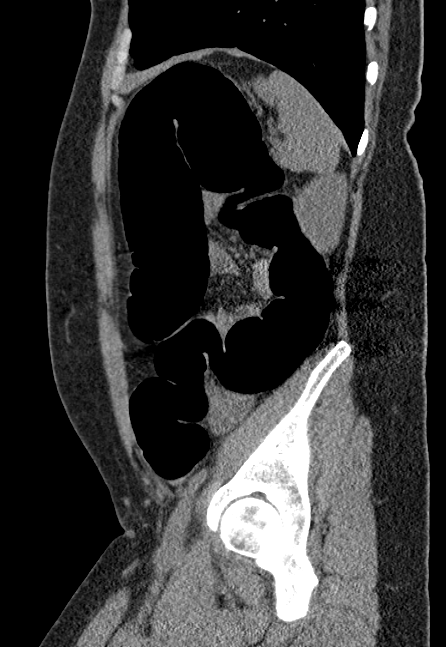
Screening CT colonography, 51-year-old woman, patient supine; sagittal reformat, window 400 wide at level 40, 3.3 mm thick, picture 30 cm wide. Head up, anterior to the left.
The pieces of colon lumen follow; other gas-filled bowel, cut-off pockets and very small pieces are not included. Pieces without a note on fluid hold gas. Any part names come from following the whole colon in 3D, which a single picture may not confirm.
In pixels: boxes by their left, top, right and bottom edges, outlines as x,y pairs in turn, points as (x, y).
The plane lies 9 cm left of the midline. Colon lumen: 2 pieces.
1. Colonic loop: outline (180,65,214,69,233,85,254,117,266,156,281,178,276,186,255,192,244,185,229,191,204,185,180,142,182,123,176,116,170,117,172,143,199,194,207,271,202,294,192,311,159,338,140,328,142,337,135,330,134,326,139,327,129,306,134,295,132,277,141,267,134,263,136,250,128,240,122,205,121,131,139,93); 5.2 cm wide.
2. Colonic loop: outline (275,196,289,201,298,233,329,274,324,330,289,373,262,390,225,384,210,352,201,349,198,386,204,409,195,420,174,420,203,430,207,446,187,470,164,475,140,445,131,399,146,381,183,386,160,374,156,356,193,322,214,329,225,356,233,327,263,321,270,304,287,299,271,283,280,247,247,241,223,217); 4.4 cm wide.